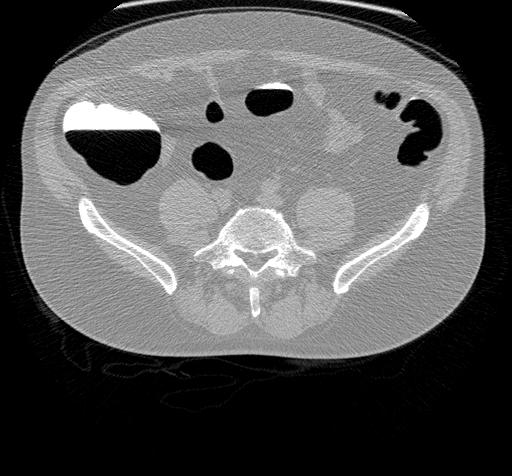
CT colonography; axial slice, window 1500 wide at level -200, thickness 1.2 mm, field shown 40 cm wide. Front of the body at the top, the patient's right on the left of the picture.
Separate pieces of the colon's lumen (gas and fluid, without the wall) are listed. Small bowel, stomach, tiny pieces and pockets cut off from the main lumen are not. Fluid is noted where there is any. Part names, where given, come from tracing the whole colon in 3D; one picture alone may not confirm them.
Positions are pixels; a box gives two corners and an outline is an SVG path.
The fluid lies against the front wall of the bowel, so the patient is prone (face down).
Height: about 1 cm below the top of the iliac crests. The open lumen of the colon shows in 5 places.
Ascending colon running into the cecum, on the patient's right, at x1=64 y1=101 x2=160 y2=184: 5.5 cm wide, about 40% fluid, tagged bright, near 960 HU, up to 25 mm deep, fluid at x1=64 y1=101 x2=158 y2=132. Sigmoid colon, on the patient's right, at x1=192 y1=142 x2=232 y2=179: 2.4 cm wide. Sigmoid colon, near the midline, at x1=245 y1=83 x2=292 y2=115: 2.3 cm wide, fluid fills about 15%, tagged bright, near 860 HU, up to 7 mm deep, fluid at x1=257 y1=83 x2=290 y2=91. Sigmoid-descending junction, on the patient's left, at x1=375 y1=92 x2=399 y2=108: 0.8 cm wide. Sigmoid-descending junction, on the patient's left, at outline M414 100H423L433 108L438 115L441 134L435 147L422 151L425 159L413 165L402 164L398 158L399 148L408 135L421 130L418 126L413 125L417 122L415 118L404 121L401 117L402 112L410 104L408 103Z: 1.8 cm wide.